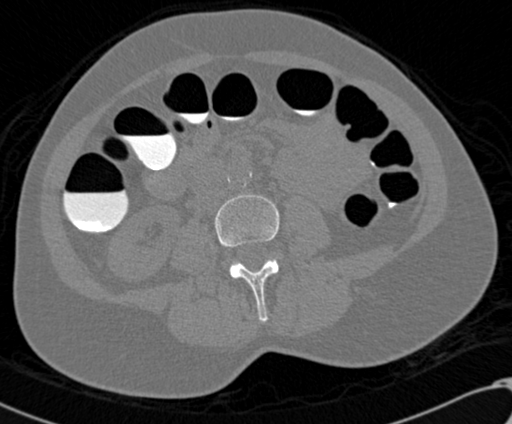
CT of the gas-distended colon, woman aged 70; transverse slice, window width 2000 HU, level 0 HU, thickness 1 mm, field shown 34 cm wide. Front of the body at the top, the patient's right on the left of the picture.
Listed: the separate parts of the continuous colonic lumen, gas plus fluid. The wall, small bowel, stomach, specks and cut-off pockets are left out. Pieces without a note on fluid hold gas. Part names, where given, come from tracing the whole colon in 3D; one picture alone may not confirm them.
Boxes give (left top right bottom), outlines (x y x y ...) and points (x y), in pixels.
Position: supine (face up), as the fluid layers on the posterior side.
Height: about 1 cm above the iliac crests. 11 separate pieces of colon lumen.
Ascending colon, on the patient's right, at (64 153 127 232): 4.1 cm wide, about 60% fluid, tagged bright, near 760 HU, up to 29 mm deep, fluid at (64 189 127 232). Ascending colon, on the patient's right, at (104 138 126 158): 1.1 cm wide. Transverse colon, on the patient's right, at outline (134 107 150 113 172 136 175 152 165 168 148 168 122 134 116 130 114 123 116 117 125 109): 2.6 cm wide, 55% of it is fluid, contrast-tagged, about 980 HU, up to 24 mm deep, fluid at (122 133 175 169). Transverse colon, on the patient's right, at (164 74 207 112): 2.3 cm wide. Transverse colon, on the patient's right, at (180 113 207 123): 0.6 cm wide, fluid-filled, almost no gas, contrast-tagged, about 1040 HU. Transverse colon, near the midline, at (213 74 256 120): 2.7 cm wide, 5% of it is fluid, tagged bright, near 740 HU, up to 3 mm deep, fluid at (222 116 244 120). Transverse colon, on the patient's left, at (277 69 332 115): 2.8 cm wide, about 5% fluid, tagged bright, near 850 HU, up to 5 mm deep, fluid at (294 108 317 115). Transverse colon, on the patient's left, at outline (346 86 354 87 365 94 386 118 387 125 380 133 370 137 363 136 356 140 347 137 347 132 352 125 349 122 342 123 336 110 339 92): 2.2 cm wide. Sigmoid colon, on the patient's left, at (345 195 376 226): 1.8 cm wide. Descending colon, on the patient's left, at (371 131 411 166): 1.8 cm wide. Sigmoid-descending junction, on the patient's left, at (380 173 417 201): 1.8 cm wide.